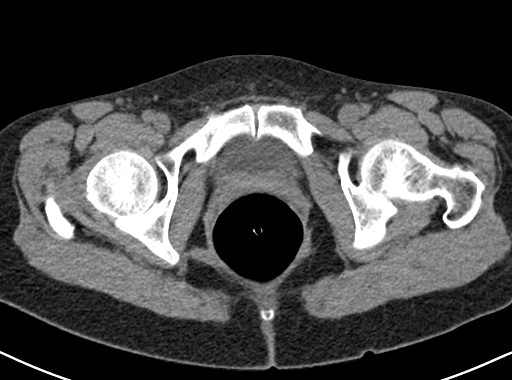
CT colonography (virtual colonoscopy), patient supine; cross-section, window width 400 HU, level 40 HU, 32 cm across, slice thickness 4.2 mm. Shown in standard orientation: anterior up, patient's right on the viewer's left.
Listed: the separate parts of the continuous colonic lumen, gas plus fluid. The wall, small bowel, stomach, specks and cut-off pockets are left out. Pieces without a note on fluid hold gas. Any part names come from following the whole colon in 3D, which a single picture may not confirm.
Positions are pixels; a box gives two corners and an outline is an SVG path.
The slice lies about 14 cm below the iliac crests. Colon lumen: one piece.
1. Rectum, near the midline: x1=215 y1=197 x2=301 y2=275; 4.8 cm wide.